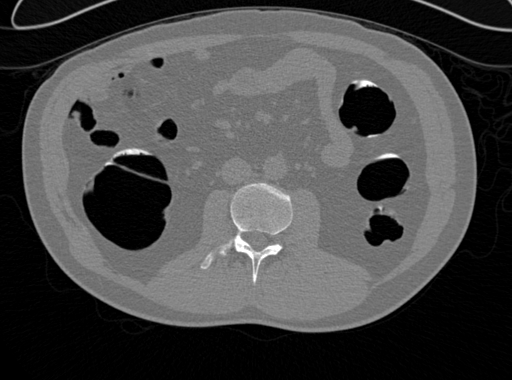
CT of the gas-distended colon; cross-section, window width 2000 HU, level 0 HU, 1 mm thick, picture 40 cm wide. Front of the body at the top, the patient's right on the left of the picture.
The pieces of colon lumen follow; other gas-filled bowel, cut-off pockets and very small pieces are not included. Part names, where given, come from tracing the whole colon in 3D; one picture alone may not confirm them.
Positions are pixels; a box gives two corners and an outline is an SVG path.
The fluid lies against the front wall of the bowel, so the patient is prone (face down).
Level: about 8 cm above the iliac crests. 5 separate pieces of colon lumen.
1. Cecum-ascending junction, on the patient's right: x1=83 y1=166 x2=170 y2=249; 5.4 cm wide; filled with gas.
2. Cecum-ascending junction, on the patient's right: outline M127 149H139L150 153L151 156L161 163L166 179L137 171L114 160L116 158V153Z; 1.7 cm wide; about 20% fluid, contrast-tagged, about 660 HU, up to 7 mm deep, fluid at x1=115 y1=149 x2=150 y2=157.
3. Transverse colon, on the patient's left: x1=339 y1=80 x2=395 y2=135; 3.4 cm wide; fluid fills about 5%, tagged (780 HU), up to 8 mm deep, fluid at x1=354 y1=80 x2=375 y2=89.
4. Transverse colon, on the patient's left: x1=357 y1=159 x2=408 y2=200; 2.8 cm wide; gas, with bright residue at its wall.
5. Descending colon, on the patient's left: x1=365 y1=215 x2=402 y2=245; 1.8 cm wide; gas-filled, no fluid.